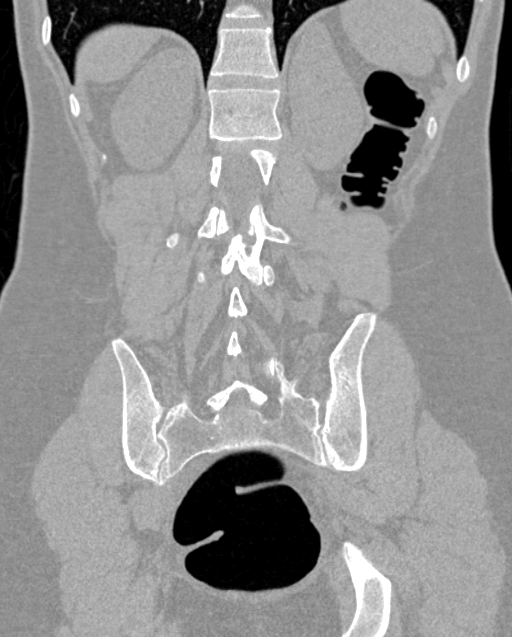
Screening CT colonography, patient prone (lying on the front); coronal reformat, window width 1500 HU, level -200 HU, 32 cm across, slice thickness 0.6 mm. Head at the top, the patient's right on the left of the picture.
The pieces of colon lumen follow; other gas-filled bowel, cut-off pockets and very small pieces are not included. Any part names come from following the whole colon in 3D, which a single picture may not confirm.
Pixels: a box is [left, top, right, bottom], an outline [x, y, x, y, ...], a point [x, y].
3 separate pieces of colon lumen.
1. Rectum near the sigmoid colon, across the midline: [173, 453, 319, 590]; 5.7 cm wide; gas-filled, no fluid.
2. Descending colon, on the patient's left: outline [374, 125, 398, 130, 407, 140, 403, 142, 404, 150, 397, 153, 401, 160, 400, 166, 394, 164, 391, 167, 397, 172, 395, 176, 392, 180, 385, 176, 380, 178, 385, 182, 380, 184, 385, 188, 384, 192, 376, 192, 378, 197, 383, 198, 381, 204, 358, 205, 352, 197, 360, 196, 362, 192, 345, 190, 342, 177, 364, 176, 360, 171, 351, 172, 347, 168, 352, 154]; 2.5 cm wide; filled with gas.
3. Descending colon, on the patient's left: [364, 71, 423, 126]; 2.5 cm wide; filled with gas.